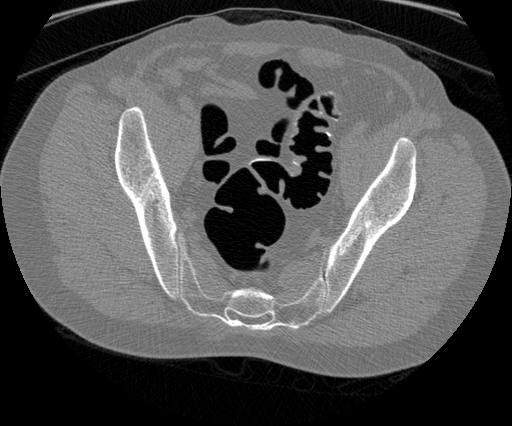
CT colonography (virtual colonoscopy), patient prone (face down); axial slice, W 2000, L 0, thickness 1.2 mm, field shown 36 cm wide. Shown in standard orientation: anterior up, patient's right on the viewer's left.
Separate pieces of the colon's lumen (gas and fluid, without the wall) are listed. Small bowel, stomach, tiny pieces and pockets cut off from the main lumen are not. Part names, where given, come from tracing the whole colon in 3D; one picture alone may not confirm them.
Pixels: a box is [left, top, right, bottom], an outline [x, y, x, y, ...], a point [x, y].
The slice lies about 9 cm below the iliac crests. The open lumen of the colon shows in 3 places.
| Part | Side | Place | Width | Content |
| --- | --- | --- | --- | --- |
| colon | near the midline | outline [243, 168, 260, 185, 256, 192, 270, 196, 284, 217, 282, 231, 274, 242, 254, 243, 256, 249, 264, 252, 252, 269, 229, 264, 209, 238, 204, 224, 212, 208, 229, 214, 234, 211, 230, 205, 216, 202, 215, 197, 228, 179] | 3.3 cm | gas-filled, no fluid |
| colon | on the patient's left | outline [305, 112, 327, 124, 315, 124, 312, 129, 325, 134, 330, 143, 316, 144, 313, 149, 317, 153, 328, 152, 331, 155, 331, 171, 317, 172, 319, 177, 329, 180, 324, 194, 316, 192, 319, 200, 311, 206, 297, 208, 289, 196, 284, 198, 285, 180, 280, 177, 277, 181, 278, 192, 273, 191, 250, 161, 258, 157, 269, 158, 282, 167, 289, 177, 299, 176, 303, 171, 301, 164, 308, 159, 304, 154, 297, 154, 290, 146, 296, 142, 293, 138, 300, 132, 299, 120] | 2.0 cm | a little fluid, tagged bright, near 540 HU, up to 5 mm deep, fluid at [250, 157, 270, 163] |
| colon | on the patient's left | [321, 98, 331, 115] | 0.5 cm | no fluid |